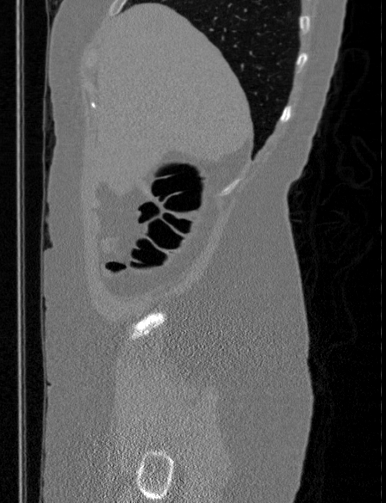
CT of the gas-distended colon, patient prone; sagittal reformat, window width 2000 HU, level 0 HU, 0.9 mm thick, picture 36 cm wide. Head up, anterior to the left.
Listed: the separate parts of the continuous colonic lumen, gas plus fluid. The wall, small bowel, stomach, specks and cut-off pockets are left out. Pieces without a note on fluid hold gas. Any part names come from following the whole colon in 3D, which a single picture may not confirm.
Positions are pixels; a box gives two corners and an outline is an SVG path.
The plane lies 12 cm right of the midline. Colon lumen: 4 pieces.
Colonic loop at x1=131 y1=240 x2=165 y2=266: 1.8 cm wide. Colonic loop at outline M157 219L166 224L175 234L182 238L178 242V245L176 247H161L148 235L149 224Z: 1.9 cm wide. Colonic loop at x1=152 y1=164 x2=201 y2=211: 2.2 cm wide. Colonic loop at outline M165 213H168L179 220L184 219L189 221L190 223L187 231L183 232L175 227L173 224L169 223L163 217Z: 1.1 cm wide.